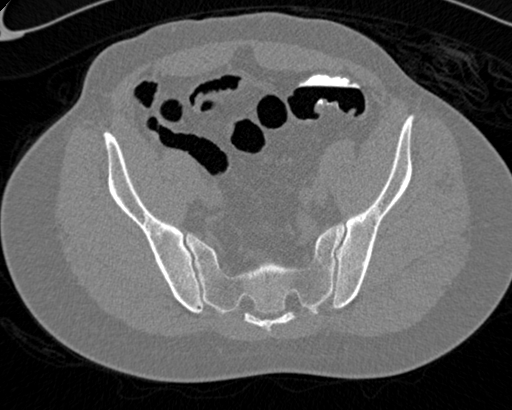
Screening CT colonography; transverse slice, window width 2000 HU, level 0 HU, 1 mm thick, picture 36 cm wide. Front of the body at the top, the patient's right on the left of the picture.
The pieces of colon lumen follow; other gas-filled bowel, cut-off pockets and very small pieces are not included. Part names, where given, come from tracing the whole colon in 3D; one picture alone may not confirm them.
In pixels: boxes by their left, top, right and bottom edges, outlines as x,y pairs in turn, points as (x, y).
Position: prone, as the fluid layers on the anterior side.
Height: about 7 cm below the top of the iliac crests. One piece of colon lumen.
1. Sigmoid colon, on the patient's left: outline (314,75,346,78,351,83,357,84,363,98,363,110,355,115,356,107,353,106,344,111,336,99,329,101,321,96,312,108,317,117,298,117,292,111,288,98,294,95,300,83); 1.7 cm wide; about 25% fluid, contrast-tagged, about 1170 HU, up to 10 mm deep, fluid at (l=299, t=75, r=359, b=89).